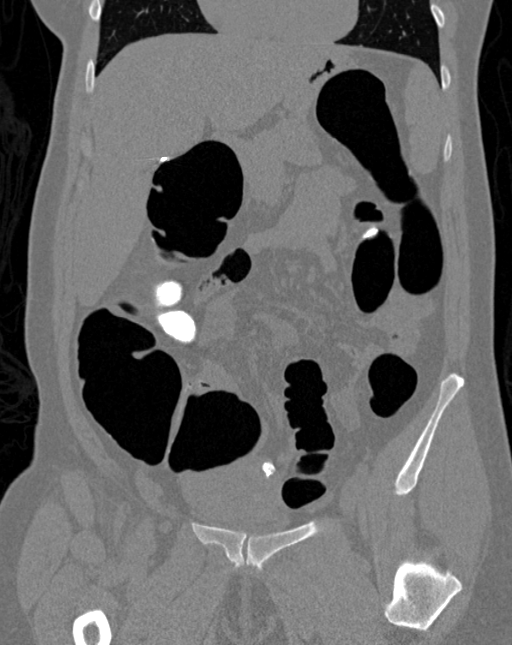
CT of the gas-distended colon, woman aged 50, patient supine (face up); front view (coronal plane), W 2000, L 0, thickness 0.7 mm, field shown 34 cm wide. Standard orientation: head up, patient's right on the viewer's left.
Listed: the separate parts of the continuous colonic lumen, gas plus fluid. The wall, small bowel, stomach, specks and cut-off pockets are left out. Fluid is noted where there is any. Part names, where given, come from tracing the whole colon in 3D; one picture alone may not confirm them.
Pixels: a box is [left, top, right, bottom], an outline [x, y, x, y, ...], a point [x, y].
Colon lumen: 11 pieces.
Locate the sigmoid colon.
On the patient's left, [282, 478, 324, 507], 1.7 cm wide; on the patient's left, [285, 360, 333, 451], 2.3 cm wide; on the patient's left, [298, 454, 326, 472], 1.2 cm wide.
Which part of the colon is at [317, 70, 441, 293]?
Descending colon running into the left colic (splenic) flexure, 4.5 cm wide.
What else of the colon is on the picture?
Cecum near the ascending colon, on the patient's right, [78, 309, 180, 464], 5.4 cm wide.
Right colic (hepatic) flexure running into the ascending colon, on the patient's right, [147, 141, 242, 256], 4.7 cm wide, gas, with bright residue at its wall.
Transverse colon, on the patient's right, [156, 281, 181, 305], 1.5 cm wide, filled with fluid, tagged (1550 HU).
Transverse colon, on the patient's right, [158, 311, 195, 341], 1.8 cm wide, filled with fluid, tagged (1670 HU).
Cecum, on the patient's right, [169, 392, 259, 471], 4.7 cm wide.
Transverse colon, on the patient's left, [352, 231, 393, 311], 2.8 cm wide, gas, with bright residue at its wall.
Junction of the sigmoid and descending colon, on the patient's left, [369, 354, 416, 416], 2.9 cm wide.